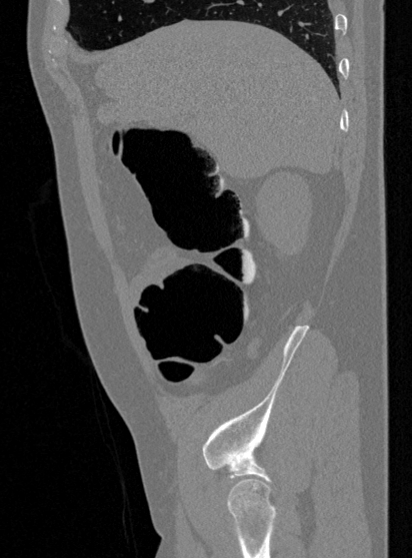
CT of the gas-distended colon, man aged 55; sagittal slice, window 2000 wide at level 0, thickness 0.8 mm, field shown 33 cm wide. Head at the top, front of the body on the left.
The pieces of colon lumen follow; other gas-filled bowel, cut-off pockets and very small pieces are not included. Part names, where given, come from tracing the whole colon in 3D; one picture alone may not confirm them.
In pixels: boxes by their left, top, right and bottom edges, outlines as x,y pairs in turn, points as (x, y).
Position: supine (lying on the back), as the fluid layers on the posterior side.
The plane lies 10 cm right of the midline. 5 separate pieces of colon lumen.
Colon at (l=113, t=132, r=119, b=153): 0.5 cm wide, filled with gas. Colon at outline (131,129,184,134,197,155,209,162,211,168,203,174,213,177,210,194,216,199,229,191,235,203,242,205,236,208,241,213,235,215,248,222,248,235,241,231,229,245,213,251,186,249,173,243,155,220,136,173,122,161,123,135): 5.2 cm wide, under 5% fluid, tagged bright, near 530 HU, up to 9 mm deep, fluid at (l=239, t=216, r=249, b=236). Colon at (l=134, t=265, r=248, b=361): 5.6 cm wide, under 5% fluid, tagged bright, near 280 HU, up to 6 mm deep, fluid at (l=242, t=298, r=248, b=321). Colon at (l=159, t=361, r=193, b=381): 1.5 cm wide, gas-filled, no fluid. Colon at (l=214, t=249, r=255, b=281): 2.2 cm wide, about 40% fluid, tagged bright, near 540 HU, up to 14 mm deep, fluid at (l=239, t=251, r=255, b=281).